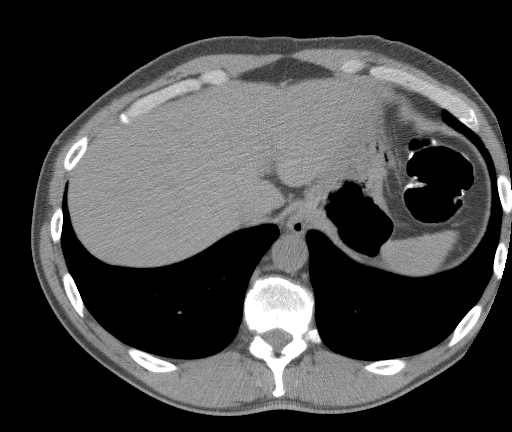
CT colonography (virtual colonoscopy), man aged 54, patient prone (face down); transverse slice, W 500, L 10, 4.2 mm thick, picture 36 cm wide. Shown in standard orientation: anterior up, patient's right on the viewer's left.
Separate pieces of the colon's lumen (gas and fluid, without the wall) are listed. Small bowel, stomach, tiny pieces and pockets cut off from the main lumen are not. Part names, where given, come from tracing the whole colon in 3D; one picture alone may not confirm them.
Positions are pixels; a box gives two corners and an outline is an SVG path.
Level: about 19 cm above the iliac crests. Colon lumen: one piece.
1. Splenic flexure, on the patient's left: x1=405 y1=148 x2=472 y2=220; 2.6 cm wide; gas-filled; some tagged residue lies along the wall.